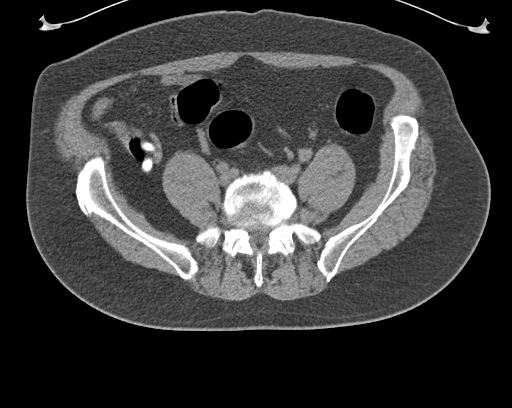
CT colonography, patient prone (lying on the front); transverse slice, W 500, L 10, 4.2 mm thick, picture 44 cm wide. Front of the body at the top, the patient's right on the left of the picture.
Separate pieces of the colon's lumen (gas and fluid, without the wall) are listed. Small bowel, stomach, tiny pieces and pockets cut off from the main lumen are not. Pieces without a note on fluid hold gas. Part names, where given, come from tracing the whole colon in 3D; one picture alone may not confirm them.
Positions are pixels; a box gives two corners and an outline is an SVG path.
Level: about 4 cm below the top of the iliac crests. 3 separate pieces of colon lumen.
1. Colonic loop, on the patient's right: x1=178 y1=81 x2=217 y2=122; 2.7 cm wide.
2. Colonic loop, near the midline: x1=210 y1=112 x2=250 y2=146; 2.8 cm wide.
3. Colonic loop, on the patient's left: x1=337 y1=92 x2=372 y2=131; 3.0 cm wide.
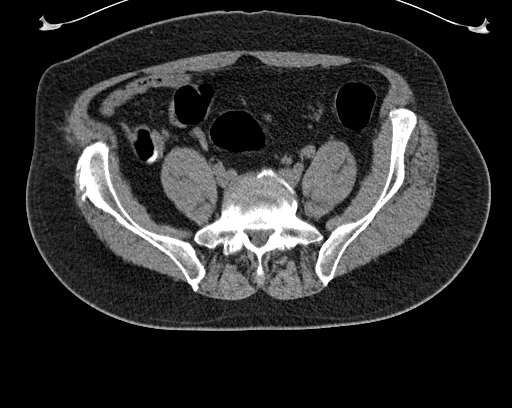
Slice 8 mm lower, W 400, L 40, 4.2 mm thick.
3 separate pieces of colon lumen.
1. Colonic loop, on the patient's right: x1=175 y1=87 x2=204 y2=122; 2.3 cm wide.
2. Colonic loop, near the midline: x1=212 y1=112 x2=260 y2=149; 3.2 cm wide.
3. Colonic loop, on the patient's left: x1=337 y1=84 x2=374 y2=127; 2.9 cm wide.
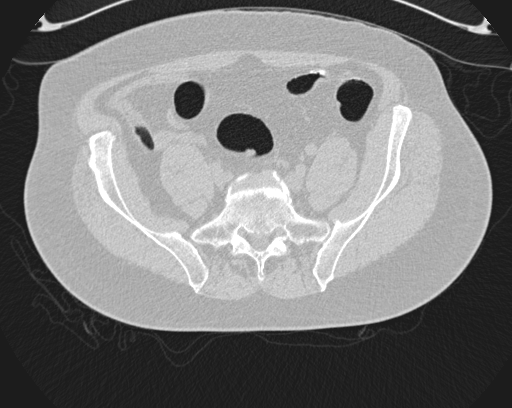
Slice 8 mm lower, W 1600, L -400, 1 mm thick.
The open lumen of the colon shows in 4 places.
1. Colonic loop, on the patient's right: x1=175 y1=82 x2=203 y2=118; 2.5 cm wide.
2. Colonic loop, near the midline: x1=217 y1=114 x2=272 y2=154; 3.1 cm wide.
3. Colonic loop, on the patient's left: outline M309 74H318L319 76L305 91L295 93L287 87L288 82H290L293 79H296L301 76H306Z; 1.3 cm wide; gas, with bright residue at its wall.
4. Colonic loop, on the patient's left: x1=337 y1=80 x2=372 y2=120; 2.6 cm wide.